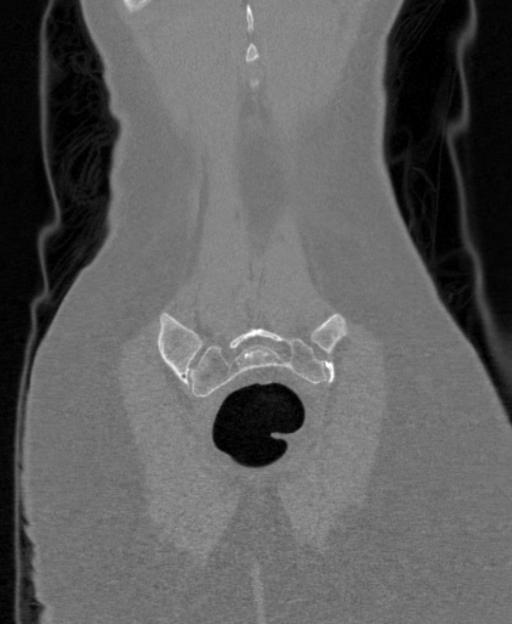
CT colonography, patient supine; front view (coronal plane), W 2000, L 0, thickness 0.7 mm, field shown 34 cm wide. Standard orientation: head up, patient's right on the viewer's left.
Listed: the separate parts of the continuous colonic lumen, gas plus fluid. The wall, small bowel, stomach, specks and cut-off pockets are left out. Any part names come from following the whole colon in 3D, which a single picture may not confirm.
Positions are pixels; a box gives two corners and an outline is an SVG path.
One piece of colon lumen.
Rectosigmoid region, near the midline, at x1=214 y1=383 x2=303 y2=465: 3.6 cm wide, no fluid.